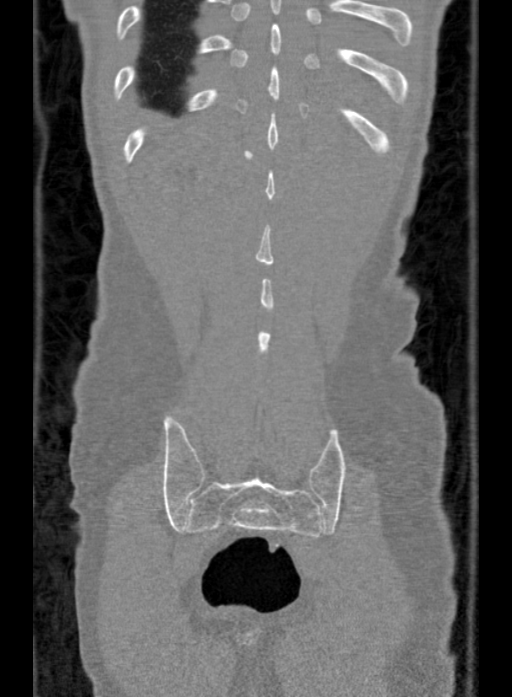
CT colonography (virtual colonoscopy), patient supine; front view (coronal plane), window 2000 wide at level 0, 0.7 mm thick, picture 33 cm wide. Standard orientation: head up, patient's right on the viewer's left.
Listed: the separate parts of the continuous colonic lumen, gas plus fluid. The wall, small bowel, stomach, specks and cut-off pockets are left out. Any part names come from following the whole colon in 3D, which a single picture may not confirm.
Pixels: a box is [left, top, right, bottom], an outline [x, y, x, y, ...], a point [x, y].
The open lumen of the colon shows in one place.
1. Rectum near the sigmoid colon, near the midline: [202, 537, 299, 611]; 4.0 cm wide; no fluid.